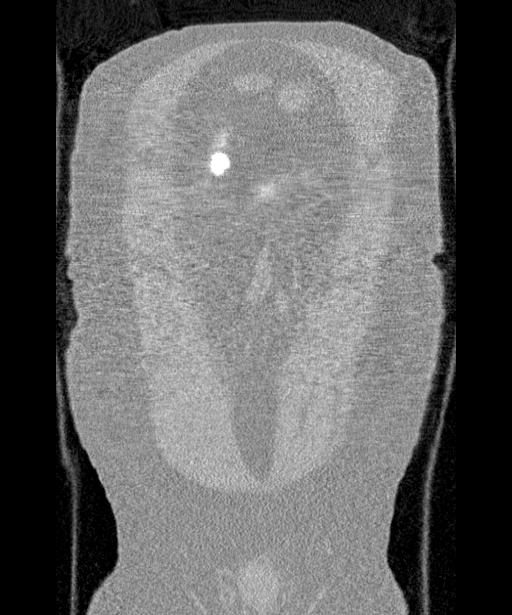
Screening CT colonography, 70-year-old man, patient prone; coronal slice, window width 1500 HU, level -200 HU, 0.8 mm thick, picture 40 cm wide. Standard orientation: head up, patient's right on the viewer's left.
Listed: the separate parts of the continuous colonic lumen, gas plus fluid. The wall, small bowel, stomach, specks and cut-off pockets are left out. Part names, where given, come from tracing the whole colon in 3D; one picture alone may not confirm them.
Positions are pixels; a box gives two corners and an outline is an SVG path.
The open lumen of the colon shows in one place.
| Part | Side | Place | Width | Content |
| --- | --- | --- | --- | --- |
| transverse colon | on the patient's right | x1=209 y1=152 x2=228 y2=174 | 1.4 cm | fluid-filled, almost no gas, tagged bright, near 1050 HU |